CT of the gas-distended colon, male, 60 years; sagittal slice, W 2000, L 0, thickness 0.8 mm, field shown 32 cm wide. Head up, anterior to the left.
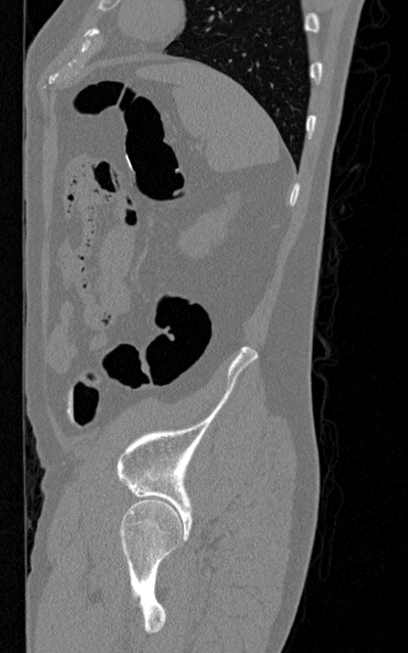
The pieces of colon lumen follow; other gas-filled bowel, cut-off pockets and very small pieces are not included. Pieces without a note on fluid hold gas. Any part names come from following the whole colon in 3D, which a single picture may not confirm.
Boxes give (left top right bottom), outlines (x y x y ...) and points (x y), in pixels.
Patient prone: fluid settles along the front wall.
The plane lies 10 cm left of the midline. The open lumen of the colon shows in 5 places.
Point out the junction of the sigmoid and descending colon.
Outline (122 344 130 345 137 351 140 371 147 377 147 383 141 383 139 386 132 387 108 374 103 361 108 354), 2.5 cm wide; descending colon near the sigmoid colon, (146 297 210 385), 3.0 cm wide.
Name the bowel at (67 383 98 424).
Sigmoid colon, 2.3 cm wide, about 20% fluid, tagged bright, near 440 HU, up to 8 mm deep, fluid at (67 389 76 423).
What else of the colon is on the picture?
Splenic flexure, (74 81 123 113), 2.1 cm wide.
Descending colon near the splenic flexure, outline (127 88 134 93 131 103 143 97 150 101 159 115 163 131 161 140 174 154 177 163 174 173 179 173 183 179 181 187 172 191 174 197 171 199 159 200 144 193 137 185 136 172 125 158 128 127 125 111 119 105), 3.4 cm wide, under 5% fluid, tagged bright, near 650 HU, fluid at (127 161 135 171).